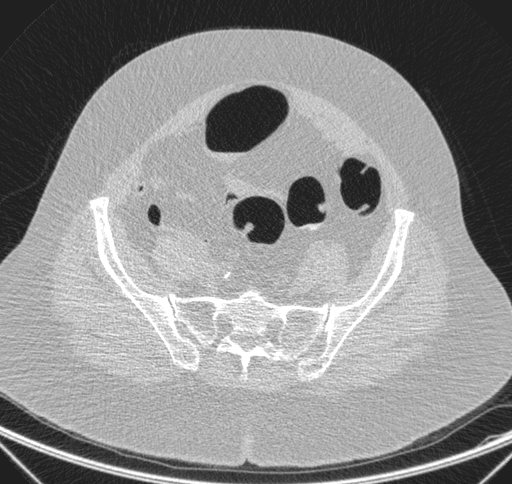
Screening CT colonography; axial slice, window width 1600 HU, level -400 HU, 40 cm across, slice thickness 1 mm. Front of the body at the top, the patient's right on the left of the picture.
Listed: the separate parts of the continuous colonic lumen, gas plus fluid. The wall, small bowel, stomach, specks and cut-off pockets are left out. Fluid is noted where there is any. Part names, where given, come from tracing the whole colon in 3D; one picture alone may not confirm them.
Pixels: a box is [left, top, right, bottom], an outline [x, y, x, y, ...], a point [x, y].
Patient supine (face up): fluid settles along the posterior wall.
The slice lies about 5 cm below the iliac crests. The open lumen of the colon shows in 4 places.
Loop of colon, near the midline, at [206, 86, 286, 158]: 4.2 cm wide, about 5% fluid, untagged (40 HU), up to 8 mm deep, fluid at [210, 149, 239, 158]. Loop of colon, near the midline, at [234, 197, 283, 243]: 2.3 cm wide. Loop of colon, on the patient's left, at [287, 177, 324, 228]: 2.4 cm wide, about 5% fluid, up to 5 mm deep, fluid at [304, 222, 319, 228]. Loop of colon, on the patient's left, at [340, 159, 379, 211]: 2.4 cm wide.